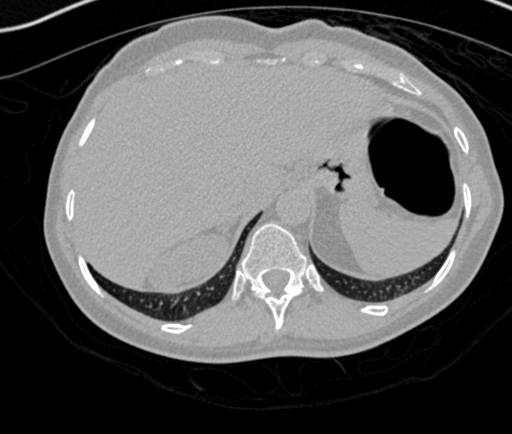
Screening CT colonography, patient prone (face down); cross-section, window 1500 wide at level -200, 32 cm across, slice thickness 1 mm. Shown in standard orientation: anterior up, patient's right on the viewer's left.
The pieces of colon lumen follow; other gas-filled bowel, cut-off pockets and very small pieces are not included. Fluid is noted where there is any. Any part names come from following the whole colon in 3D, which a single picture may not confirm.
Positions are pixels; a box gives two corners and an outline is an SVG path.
Height: about 17 cm above the top of the iliac crests. Colon lumen: one piece.
Splenic flexure, on the patient's left, at x1=369 y1=119 x2=454 y2=215: 4.5 cm wide.
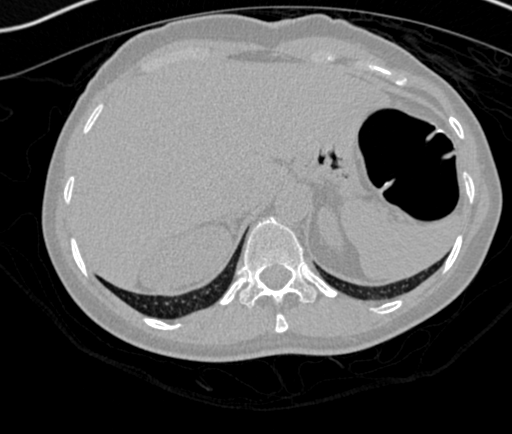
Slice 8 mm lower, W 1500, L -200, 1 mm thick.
The open lumen of the colon shows in one place.
Splenic flexure, on the patient's left, at x1=359 y1=109 x2=458 y2=220: 4.0 cm wide.
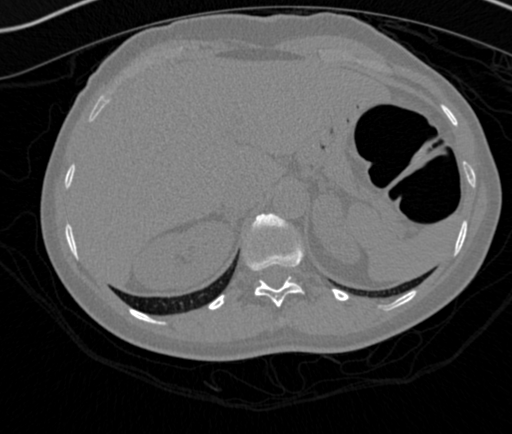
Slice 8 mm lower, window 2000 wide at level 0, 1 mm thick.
2 separate pieces of colon lumen.
Splenic flexure, on the patient's left, at outline M380 105L414 112L436 130V134L412 154L407 165L382 187L372 181L369 169L373 163L359 153L355 140L360 118Z: 3.8 cm wide. Splenic flexure, on the patient's left, at outline M447 148L453 154L459 179L456 207L446 216L432 222L409 218L400 208L402 195L393 199L390 190L433 159L447 156Z: 3.4 cm wide.